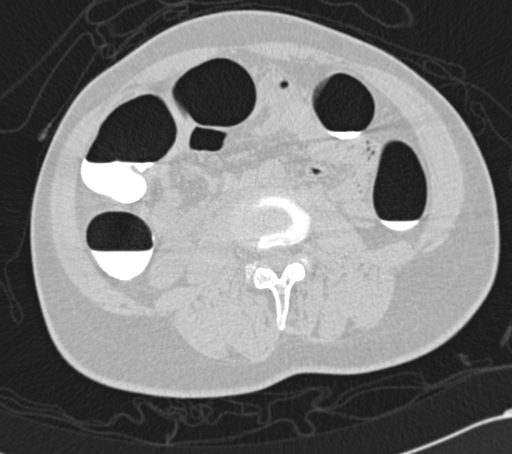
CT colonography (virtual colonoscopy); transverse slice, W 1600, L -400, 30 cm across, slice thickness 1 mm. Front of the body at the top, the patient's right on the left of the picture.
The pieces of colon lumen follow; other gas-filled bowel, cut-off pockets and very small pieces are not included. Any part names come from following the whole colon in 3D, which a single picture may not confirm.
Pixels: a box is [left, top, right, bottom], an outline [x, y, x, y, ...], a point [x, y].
Position: supine, as the fluid layers on the posterior side.
The slice lies about 4 cm above the top of the iliac crests. 5 separate pieces of colon lumen.
1. Colonic loop, on the patient's right: outline [145, 95, 158, 98, 167, 109, 175, 127, 174, 139, 164, 154, 140, 172, 139, 198, 122, 202, 86, 184, 84, 162, 110, 114]; 3.9 cm wide; 35% of it is fluid, tagged bright, near 940 HU, up to 26 mm deep, fluid at [84, 159, 154, 202].
2. Colonic loop, on the patient's right: [87, 212, 151, 279]; 3.5 cm wide; 40% of it is fluid, tagged bright, near 920 HU, up to 19 mm deep, fluid at [91, 248, 151, 279].
3. Colonic loop, on the patient's right: [174, 59, 255, 125]; 3.8 cm wide; no fluid.
4. Colonic loop, on the patient's left: [314, 74, 373, 138]; 3.2 cm wide; about 10% fluid, tagged bright, near 1470 HU, up to 6 mm deep, fluid at [327, 129, 360, 138].
5. Colonic loop, on the patient's left: [374, 142, 425, 230]; 3.0 cm wide; about 10% fluid, tagged (880 HU), up to 8 mm deep, fluid at [381, 218, 417, 230].